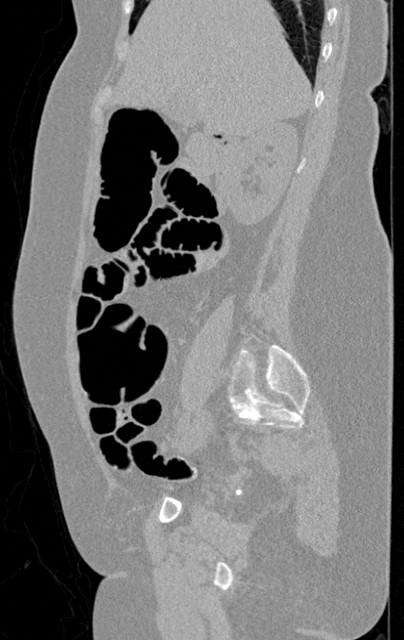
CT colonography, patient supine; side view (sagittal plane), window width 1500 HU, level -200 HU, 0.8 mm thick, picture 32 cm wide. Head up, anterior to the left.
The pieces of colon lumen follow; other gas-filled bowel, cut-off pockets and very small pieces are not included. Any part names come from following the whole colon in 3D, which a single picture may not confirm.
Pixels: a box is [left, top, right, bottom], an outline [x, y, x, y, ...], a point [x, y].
The plane lies 6 cm right of the midline. The open lumen of the colon shows in 2 places.
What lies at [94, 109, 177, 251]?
Transverse colon running into the hepatic flexure, 3.9 cm wide, gas-filled, no fluid.
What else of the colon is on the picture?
Cecum near the ascending colon, [78, 304, 166, 403], 4.6 cm wide, gas-filled, no fluid.